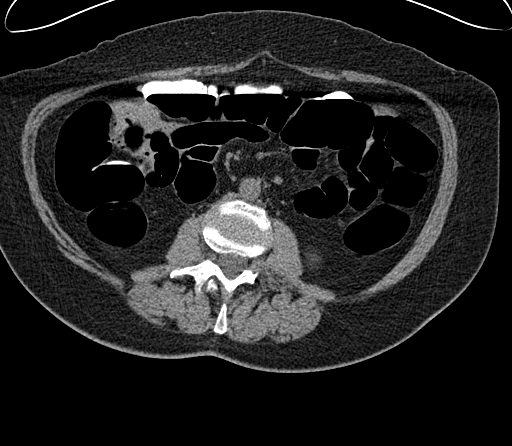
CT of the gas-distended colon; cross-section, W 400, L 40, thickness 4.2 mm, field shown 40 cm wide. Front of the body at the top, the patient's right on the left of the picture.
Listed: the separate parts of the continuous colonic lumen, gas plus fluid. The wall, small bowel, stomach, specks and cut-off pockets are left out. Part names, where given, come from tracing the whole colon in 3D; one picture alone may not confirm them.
In pixels: boxes by their left, top, right and bottom edges, outlines as x,y pairs in turn, points as (x, y).
The fluid lies against the front wall of the bowel, so the patient is prone.
Height: about 4 cm above the iliac crests. The open lumen of the colon shows in 7 places.
1. Colon, on the patient's right: outline (93,104,106,107,104,141,110,144,110,149,89,171,92,173,109,162,125,162,139,172,142,185,127,199,104,200,83,209,69,202,60,191,56,153,67,121); 3.6 cm wide; under 5% fluid, tagged (780 HU), up to 4 mm deep, fluid at (l=111, t=161, r=124, b=165).
2. Colon, on the patient's right: (l=90, t=211, r=145, b=244); 2.5 cm wide; gas only.
3. Colon, across the midline: outline (182,80,212,86,218,94,231,93,244,86,258,90,275,87,285,101,295,99,297,104,280,128,274,130,268,124,269,113,262,122,228,116,222,96,214,98,202,119,196,119,185,114,170,115,146,95,145,86,150,82); 2.8 cm wide; fluid fills about 35%, tagged bright, near 690 HU, up to 15 mm deep, fluid at (l=145, t=80, r=280, b=98).
4. Colon, on the patient's left: (l=282, t=92, r=371, b=148); 4.0 cm wide; 5% of it is fluid, contrast-tagged, about 740 HU, up to 8 mm deep, fluid at (l=314, t=92, r=351, b=101).
5. Colon, on the patient's left: (l=346, t=208, r=407, b=252); 3.0 cm wide; gas only.
6. Colon, on the patient's left: (l=386, t=125, r=435, b=168); 2.6 cm wide; filled with gas.
7. Colon, on the patient's left: (l=387, t=169, r=424, b=203); 2.1 cm wide; gas-filled, no fluid.
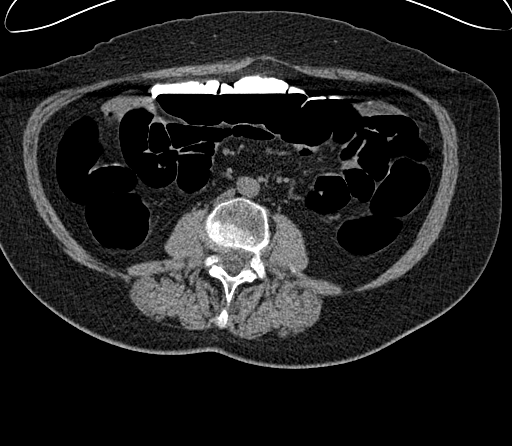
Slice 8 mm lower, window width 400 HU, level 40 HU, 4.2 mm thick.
6 separate pieces of colon lumen.
1. Colon, on the patient's right: outline (86,120,94,128,93,145,96,150,86,175,90,176,100,169,117,167,119,173,128,171,133,179,131,185,119,186,115,182,103,192,80,201,64,191,57,167,63,139,73,127); 2.8 cm wide; gas only.
2. Colon, on the patient's right: (l=86, t=194, r=147, b=247); 3.5 cm wide; gas-filled, no fluid.
3. Colon, across the midline: outline (246,77,273,78,303,91,305,98,298,106,300,110,311,97,338,97,355,115,353,132,343,140,334,135,333,127,318,143,309,144,285,139,281,131,273,131,262,121,229,122,222,118,210,124,189,122,168,112,154,91,157,85,191,81,204,84,214,80,232,86); 3.5 cm wide; fluid fills about 25%, tagged bright, near 670 HU, up to 16 mm deep, fluid at (l=154, t=77, r=304, b=97) and (l=316, t=96, r=339, b=100).
4. Colon, on the patient's left: (l=339, t=218, r=398, b=252); 2.6 cm wide; filled with gas.
5. Colon, on the patient's left: (l=373, t=160, r=428, b=213); 3.0 cm wide; filled with gas.
6. Colon, on the patient's left: (l=409, t=142, r=423, b=156); 0.9 cm wide; gas-filled, no fluid.
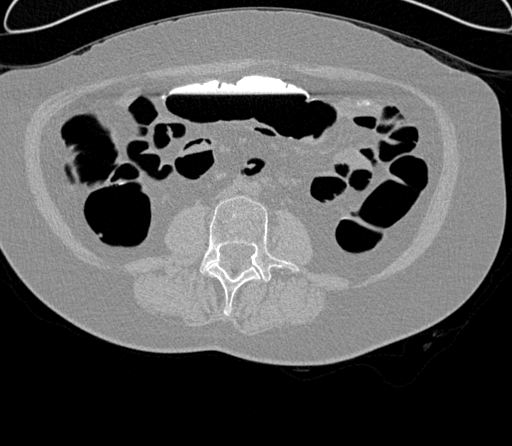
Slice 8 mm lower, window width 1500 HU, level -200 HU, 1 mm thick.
The open lumen of the colon shows in 6 places.
1. Colon, on the patient's right: outline (82,115,95,119,106,132,105,135,108,136,116,152,112,163,115,166,106,178,89,183,86,180,81,181,79,165,76,163,76,157,82,151,76,149,77,143,67,144,61,130,72,118); 2.7 cm wide; filled with gas.
2. Colon, on the patient's right: (l=84, t=183, r=150, b=245); 4.4 cm wide; no fluid.
3. Colon, on the patient's right: outline (124,164,129,164,132,167,134,167,137,171,137,176,134,178,119,177,111,181,116,170,121,165); 1.1 cm wide; no fluid.
4. Colon, across the midline: outline (246,76,269,77,293,85,306,92,306,103,314,99,331,107,335,118,318,136,311,133,297,138,279,133,254,116,194,121,173,113,166,104,168,93,175,88,211,80,235,84); 3.5 cm wide; about 30% fluid, tagged bright, near 690 HU, up to 17 mm deep, fluid at (l=167, t=76, r=308, b=97).
5. Colon, on the patient's left: (l=336, t=220, r=380, b=252); 2.1 cm wide; no fluid.
6. Colon, on the patient's left: outline (404,156,412,156,424,162,427,178,425,185,406,212,390,225,383,227,366,221,359,212,374,190,389,180,408,185,390,171,390,166); 3.0 cm wide; filled with gas.